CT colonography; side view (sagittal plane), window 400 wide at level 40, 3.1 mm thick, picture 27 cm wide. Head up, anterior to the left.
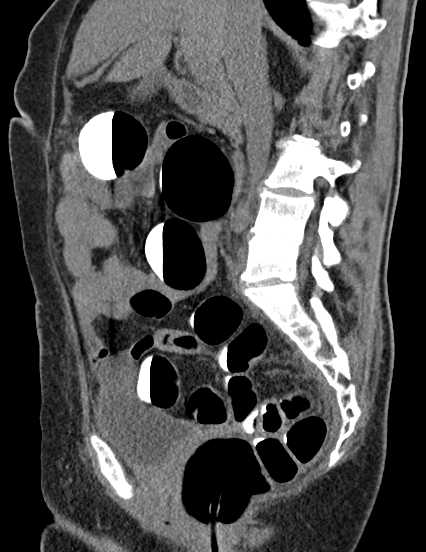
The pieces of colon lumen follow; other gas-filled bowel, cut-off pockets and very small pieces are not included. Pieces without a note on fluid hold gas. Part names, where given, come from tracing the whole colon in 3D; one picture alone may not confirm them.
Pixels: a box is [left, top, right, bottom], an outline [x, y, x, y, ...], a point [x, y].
The fluid lies against the front wall of the bowel, so the patient is prone (face down).
The plane lies 1 cm right of the midline. The open lumen of the colon shows in 12 places.
1. Loop of colon: [80, 113, 145, 176]; 3.4 cm wide; about 55% fluid, tagged bright, near 1060 HU, up to 23 mm deep, fluid at [80, 113, 116, 176].
2. Loop of colon: [138, 357, 175, 405]; 2.0 cm wide; 35% of it is fluid, contrast-tagged, about 980 HU, up to 10 mm deep, fluid at [138, 357, 153, 402].
3. Loop of colon: [146, 223, 204, 287]; 3.3 cm wide; about 25% fluid, tagged bright, near 1120 HU, up to 12 mm deep, fluid at [146, 224, 165, 278].
4. Loop of colon: [160, 137, 231, 219]; 4.3 cm wide.
5. Rectum: outline [234, 439, 250, 448, 267, 488, 250, 492, 239, 513, 231, 520, 223, 520, 220, 515, 224, 476, 220, 475, 206, 503, 206, 522, 200, 515, 191, 513, 186, 501, 190, 462, 207, 443]; 2.3 cm wide.
6. Loop of colon: outline [201, 391, 206, 391, 213, 394, 219, 401, 224, 414, 223, 420, 221, 420, 220, 422, 203, 422, 199, 419, 202, 398, 200, 397, 192, 406, 191, 402, 196, 394]; 1.4 cm wide.
7. Loop of colon: [195, 297, 240, 342]; 2.4 cm wide.
8. Loop of colon: outline [252, 325, 258, 325, 263, 332, 264, 345, 262, 349, 257, 354, 249, 356, 244, 361, 246, 367, 243, 369, 227, 370, 223, 368, 221, 364, 222, 352, 225, 348, 229, 350, 233, 343]; 1.5 cm wide; about 15% fluid, tagged (830 HU), up to 6 mm deep, fluid at [221, 348, 230, 370].
9. Loop of colon: outline [227, 378, 229, 378, 229, 380, 233, 378, 246, 379, 249, 383, 248, 390, 253, 394, 254, 402, 252, 406, 240, 419, 237, 419, 234, 396, 230, 391, 231, 382, 227, 381]; 1.2 cm wide; gas, with bright residue at its wall.
10. Loop of colon: outline [270, 439, 279, 444, 295, 466, 295, 470, 291, 477, 284, 479, 283, 481, 275, 478, 270, 472, 257, 447, 259, 443, 269, 441]; 1.5 cm wide; gas-filled; some tagged residue lies along the wall.
11. Loop of colon: [261, 405, 279, 429]; 0.8 cm wide; almost all gas.
12. Loop of colon: [288, 418, 324, 461]; 1.9 cm wide.